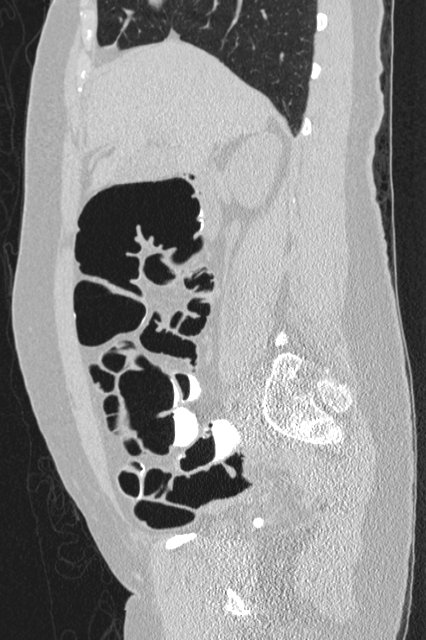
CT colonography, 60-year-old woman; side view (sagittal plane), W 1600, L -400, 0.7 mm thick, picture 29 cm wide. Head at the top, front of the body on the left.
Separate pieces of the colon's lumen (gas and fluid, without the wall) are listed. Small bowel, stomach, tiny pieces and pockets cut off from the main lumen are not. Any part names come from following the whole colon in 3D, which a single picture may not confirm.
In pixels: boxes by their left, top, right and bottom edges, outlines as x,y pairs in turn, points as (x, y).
Patient supine (face up): fluid settles along the back wall.
The plane lies 4 cm right of the midline. The open lumen of the colon shows in 3 places.
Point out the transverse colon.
(l=74, t=281, r=144, b=345), 3.2 cm wide, no fluid; transverse colon running into the right colic (hepatic) flexure, outline (174,178,185,180,193,189,190,197,198,202,195,220,199,227,192,234,194,241,200,237,198,250,177,263,173,259,177,247,163,248,161,242,155,245,154,236,146,239,137,223,133,240,140,248,124,254,138,260,137,277,128,282,137,287,140,295,106,278,83,272,75,248,81,229,78,221,86,204,112,186), 3.8 cm wide, gas-filled; some tagged residue lies along the wall.
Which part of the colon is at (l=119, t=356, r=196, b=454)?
Cecum, 3.4 cm wide, 20% of it is fluid, tagged (1110 HU), up to 17 mm deep, fluid at (l=170, t=385, r=184, b=409) and (l=172, t=412, r=196, b=444).